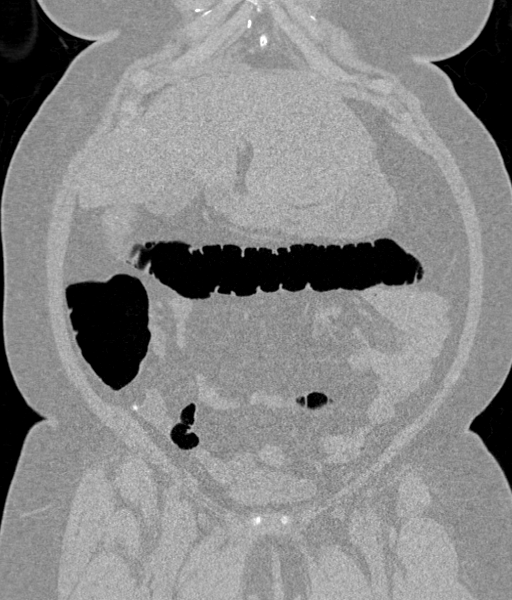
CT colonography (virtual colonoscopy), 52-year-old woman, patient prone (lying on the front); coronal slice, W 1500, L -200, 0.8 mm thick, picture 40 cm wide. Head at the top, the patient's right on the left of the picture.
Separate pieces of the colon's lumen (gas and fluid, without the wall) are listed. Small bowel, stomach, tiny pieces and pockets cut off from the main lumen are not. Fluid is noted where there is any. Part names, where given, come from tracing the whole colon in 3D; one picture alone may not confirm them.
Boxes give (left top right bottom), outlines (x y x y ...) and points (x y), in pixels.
Colon lumen: 3 pieces.
| Part | Side | Place | Width | Content |
| --- | --- | --- | --- | --- |
| cecum | on the patient's right | (66 274 149 389) | 5.5 cm | gas |
| transverse colon | across the midline | (139 239 418 298) | 3.4 cm | gas |
| sigmoid colon | near the midline | (256 446 290 463) | 1.3 cm | filled with fluid, not tagged, about 70 HU |